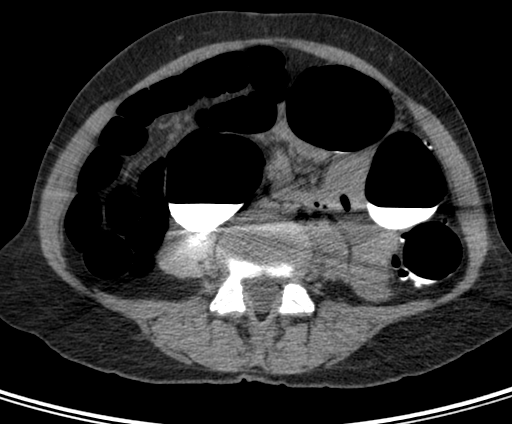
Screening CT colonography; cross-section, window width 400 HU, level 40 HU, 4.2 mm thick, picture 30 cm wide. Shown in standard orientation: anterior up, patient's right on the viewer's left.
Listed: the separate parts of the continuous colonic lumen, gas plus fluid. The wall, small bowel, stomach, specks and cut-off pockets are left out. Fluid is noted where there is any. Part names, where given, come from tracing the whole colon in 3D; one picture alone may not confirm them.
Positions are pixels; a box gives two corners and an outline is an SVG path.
Patient supine (face up): fluid settles along the posterior wall.
Level: about 1 cm above the top of the iliac crests. Colon lumen: 4 pieces.
Ascending colon, on the patient's right, at x1=168 y1=130 x2=260 y2=231: 4.0 cm wide, 25% of it is fluid, contrast-tagged, about 2170 HU, up to 23 mm deep, fluid at x1=170 y1=193 x2=241 y2=231. Transverse colon, on the patient's left, at x1=288 y1=67 x2=391 y2=149: 4.5 cm wide. Transverse colon, on the patient's left, at x1=367 y1=134 x2=443 y2=228: 4.0 cm wide, about 25% fluid, tagged (850 HU), up to 18 mm deep, fluid at x1=369 y1=199 x2=435 y2=228. Descending colon, on the patient's left, at outline M439 224L446 228L458 242L459 252L454 267L428 283H419L401 275V271L406 272L407 276L412 271L407 256L408 246L417 237L432 232Z: 2.7 cm wide, 10% of it is fluid, contrast-tagged, about 490 HU, fluid at x1=400 y1=270 x2=435 y2=283.